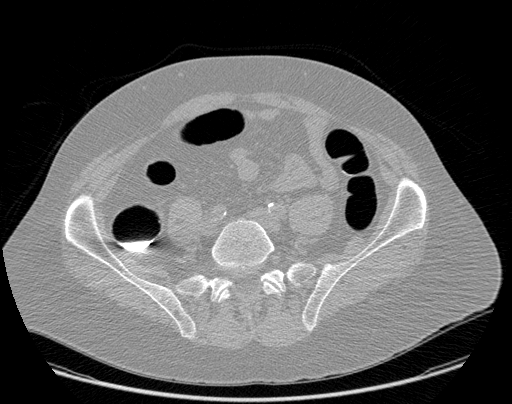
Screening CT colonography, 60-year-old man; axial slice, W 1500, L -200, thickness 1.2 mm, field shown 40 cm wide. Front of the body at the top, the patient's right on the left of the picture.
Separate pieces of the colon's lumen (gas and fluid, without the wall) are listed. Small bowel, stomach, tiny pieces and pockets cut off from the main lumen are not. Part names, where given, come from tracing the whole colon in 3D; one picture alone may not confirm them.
In pixels: boxes by their left, top, right and bottom edges, outlines as x,y pairs in turn, points as (x, y).
Patient supine (lying on the back): fluid settles along the back wall.
The slice lies about 4 cm below the iliac crests. 3 separate pieces of colon lumen.
Cecum-ascending junction, on the patient's right, at (l=113, t=206, r=159, b=251): 3.2 cm wide, about 30% fluid, tagged (1210 HU), up to 15 mm deep, fluid at (l=117, t=233, r=156, b=251). Junction of the sigmoid and descending colon, on the patient's left, at outline (335,130,343,130,352,134,361,144,361,150,367,160,367,166,364,170,349,173,343,169,343,164,351,159,355,155,354,153,336,157,332,157,328,153,326,140,330,133): 2.0 cm wide, filled with gas. Junction of the sigmoid and descending colon, on the patient's left, at (l=346, t=176, r=376, b=229): 2.3 cm wide, filled with gas.